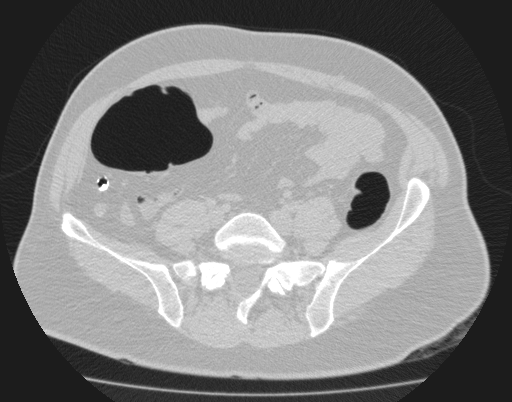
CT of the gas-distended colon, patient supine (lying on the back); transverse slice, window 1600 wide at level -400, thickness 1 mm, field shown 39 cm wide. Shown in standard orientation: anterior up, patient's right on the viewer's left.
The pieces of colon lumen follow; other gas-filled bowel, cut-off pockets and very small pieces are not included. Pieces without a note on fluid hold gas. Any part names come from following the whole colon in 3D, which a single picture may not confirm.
In pixels: boxes by their left, top, right and bottom edges, outlines as x,y pairs in turn, points as (x, y).
The slice lies about 4 cm below the top of the iliac crests. The open lumen of the colon shows in 2 places.
1. Upper cecum or lowest ascending colon, on the patient's right: (l=91, t=86, r=211, b=180); 6.4 cm wide; a trace of fluid.
2. Sigmoid-descending junction, on the patient's left: (l=347, t=172, r=388, b=228); 2.2 cm wide.
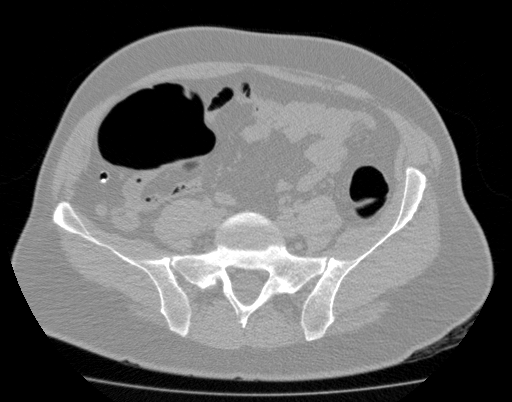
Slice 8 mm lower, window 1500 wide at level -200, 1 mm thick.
2 separate pieces of colon lumen.
1. Upper cecum or lowest ascending colon, on the patient's right: (l=98, t=83, r=214, b=173); 5.7 cm wide; almost all gas.
2. Sigmoid-descending junction, on the patient's left: outline (362,167,372,167,378,171,387,188,382,204,373,213,364,216,361,215,358,210,363,209,378,199,376,197,367,196,355,200,351,197,350,188,353,176,355,172); 2.2 cm wide.
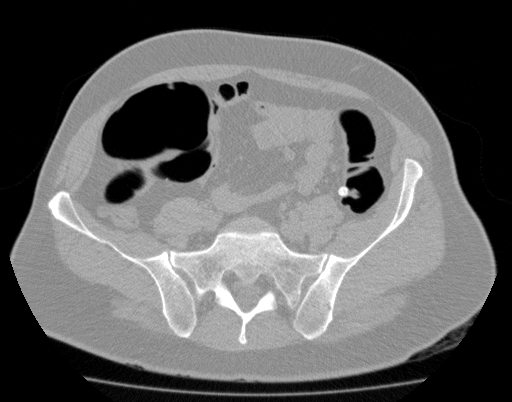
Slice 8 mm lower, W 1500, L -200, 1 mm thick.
4 separate pieces of colon lumen.
1. Cecum near the ascending colon, on the patient's right: (l=102, t=83, r=210, b=184); 4.6 cm wide; a trace of fluid.
2. Cecum, on the patient's right: outline (128,172,138,175,141,180,140,184,137,187,131,189,132,192,131,195,126,199,127,205,125,208,111,209,107,205,107,188,119,176,123,176); 1.7 cm wide; almost all gas.
3. Sigmoid colon, on the patient's left: (l=341, t=111, r=374, b=161); 2.0 cm wide.
4. Sigmoid-descending junction, on the patient's left: outline (371,168,376,169,381,178,383,189,371,205,363,211,354,211,348,203,343,203,342,201,344,198,348,197,356,200,360,198,361,195,355,187,349,187,347,181,350,178,367,172); 1.9 cm wide; gas-filled; some tagged residue lies along the wall.